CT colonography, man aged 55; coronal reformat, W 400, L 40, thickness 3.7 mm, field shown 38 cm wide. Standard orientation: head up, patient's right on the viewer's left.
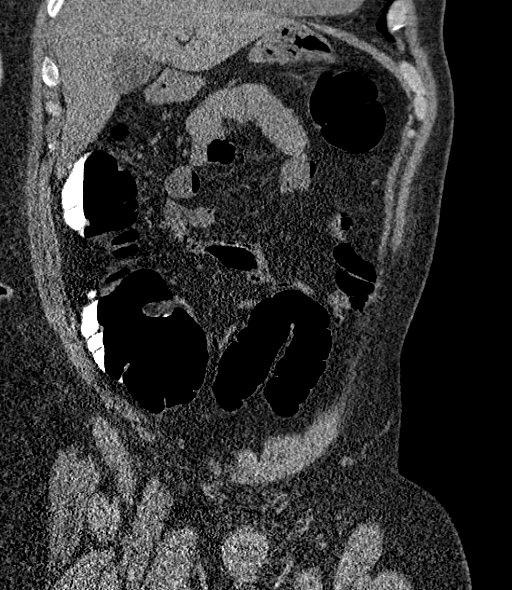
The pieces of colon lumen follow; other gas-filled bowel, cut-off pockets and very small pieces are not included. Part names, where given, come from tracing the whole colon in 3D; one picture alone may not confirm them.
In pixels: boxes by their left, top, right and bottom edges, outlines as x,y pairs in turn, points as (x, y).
Position: in right lateral decubitus, as the fluid layers on the right side.
5 separate pieces of colon lumen.
Ascending colon, on the patient's right, at (l=63, t=152, r=136, b=235): 3.9 cm wide, fluid fills about 25%, tagged bright, near 890 HU, up to 18 mm deep, fluid at (l=63, t=166, r=86, b=228). Cecum near the ascending colon, on the patient's right, at outline (141,270,155,273,171,296,145,302,140,313,149,318,165,318,174,311,183,311,202,330,207,354,202,381,191,389,194,395,170,406,163,396,161,410,145,406,124,382,124,374,131,365,129,360,117,379,95,360,94,355,105,345,90,350,88,342,100,333,103,335,105,327,101,324,87,336,82,331,86,308,108,297,124,279): 5.7 cm wide, about 5% fluid, contrast-tagged, about 1120 HU, up to 14 mm deep, fluid at (l=82, t=303, r=100, b=336), (l=88, t=333, r=103, b=350) and (l=94, t=347, r=104, b=367). Ascending colon, on the patient's right, at (l=114, t=232, r=133, b=243): 0.6 cm wide, gas only. Sigmoid colon, near the midline, at outline (284,291,301,293,323,308,328,317,323,328,329,332,330,345,326,357,320,359,324,362,322,371,294,411,283,414,273,408,265,389,271,380,280,377,276,366,296,336,296,323,292,320,264,378,251,393,239,398,237,406,223,406,214,386,223,355,234,342,240,342,238,335,250,326,255,307): 3.4 cm wide, gas only. Transverse colon near the splenic flexure, on the patient's left, at (l=311, t=72, r=384, b=151): 3.5 cm wide, filled with gas.